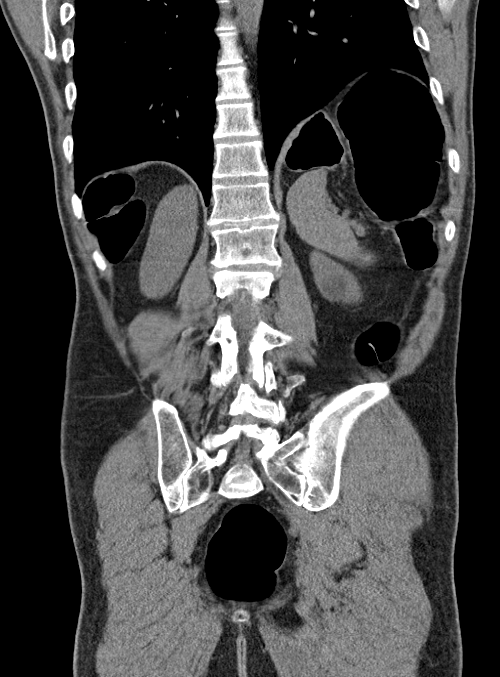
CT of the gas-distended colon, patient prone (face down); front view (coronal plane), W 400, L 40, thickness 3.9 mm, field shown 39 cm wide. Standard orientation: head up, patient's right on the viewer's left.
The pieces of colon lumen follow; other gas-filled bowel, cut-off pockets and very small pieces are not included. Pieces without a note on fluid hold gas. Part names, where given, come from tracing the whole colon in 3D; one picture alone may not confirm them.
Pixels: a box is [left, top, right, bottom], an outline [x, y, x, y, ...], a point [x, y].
The open lumen of the colon shows in 6 places.
1. Colonic loop, on the patient's right: outline [118, 175, 128, 176, 132, 181, 132, 192, 128, 198, 120, 203, 114, 203, 106, 212, 88, 219, 84, 201, 91, 185, 108, 177]; 2.2 cm wide.
2. Colonic loop, on the patient's right: outline [132, 203, 139, 203, 142, 206, 142, 219, 135, 236, 122, 256, 113, 260, 102, 247, 100, 230, 91, 228, 89, 223, 114, 217]; 2.6 cm wide.
3. Colonic loop, near the midline: [207, 506, 284, 598]; 5.3 cm wide.
4. Colonic loop, on the patient's left: [339, 72, 442, 217]; 7.1 cm wide.
5. Colonic loop, on the patient's left: [358, 325, 394, 361]; 1.8 cm wide.
6. Colonic loop, on the patient's left: [398, 220, 435, 267]; 2.2 cm wide.